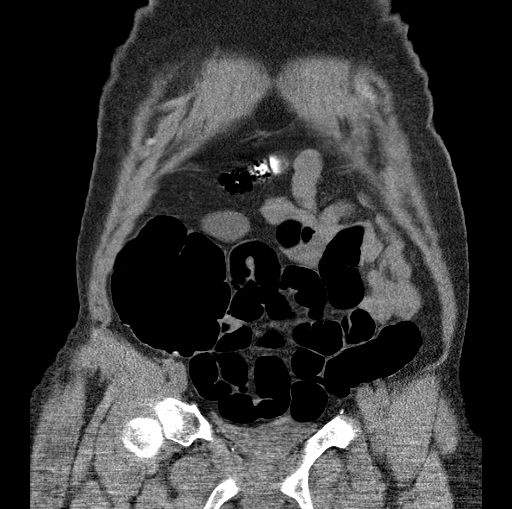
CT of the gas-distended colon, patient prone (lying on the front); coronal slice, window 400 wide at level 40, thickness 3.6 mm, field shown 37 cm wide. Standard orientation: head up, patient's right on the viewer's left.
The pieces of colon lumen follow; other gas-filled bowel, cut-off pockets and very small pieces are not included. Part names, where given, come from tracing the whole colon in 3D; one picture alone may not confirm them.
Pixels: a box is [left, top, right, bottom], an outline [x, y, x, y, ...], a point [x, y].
Colon lumen: 2 pieces.
Cecum, on the patient's right, at [113, 217, 228, 354]: 6.0 cm wide, no fluid. Sigmoid colon, on the patient's left, at outline [399, 324, 411, 326, 418, 337, 417, 347, 407, 361, 391, 373, 349, 385, 346, 393, 329, 389, 326, 380, 329, 361, 346, 350, 376, 341, 387, 327]: 2.8 cm wide, filled with gas.